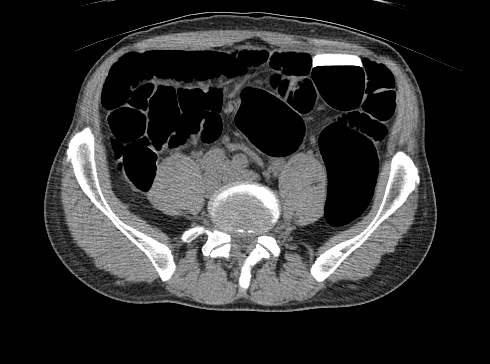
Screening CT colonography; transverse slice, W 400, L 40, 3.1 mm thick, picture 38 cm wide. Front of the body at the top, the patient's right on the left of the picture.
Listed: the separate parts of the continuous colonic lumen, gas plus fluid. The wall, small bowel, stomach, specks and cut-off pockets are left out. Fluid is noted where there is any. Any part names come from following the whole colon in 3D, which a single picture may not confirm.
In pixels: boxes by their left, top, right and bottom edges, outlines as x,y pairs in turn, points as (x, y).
The fluid lies against the front wall of the bowel, so the patient is prone.
Level: about 3 cm below the iliac crests. Colon lumen: 3 pieces.
1. Loop of colon, near the midline: (l=235, t=90, r=303, b=155); 3.8 cm wide.
2. Loop of colon, on the patient's left: (l=312, t=55, r=362, b=109); 3.6 cm wide; fluid fills about 25%, tagged (960 HU), up to 11 mm deep, fluid at (l=314, t=55, r=360, b=68).
3. Loop of colon, on the patient's left: (l=320, t=127, r=377, b=224); 4.0 cm wide.
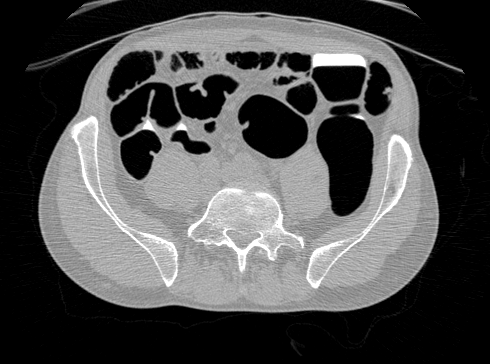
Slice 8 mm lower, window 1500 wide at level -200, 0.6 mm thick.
The open lumen of the colon shows in 3 places.
1. Loop of colon, near the midline: (l=238, t=95, r=307, b=157); 4.0 cm wide.
2. Loop of colon, on the patient's left: (l=312, t=54, r=365, b=100); 3.5 cm wide; 30% of it is fluid, tagged bright, near 940 HU, up to 12 mm deep, fluid at (l=313, t=54, r=365, b=68).
3. Loop of colon, on the patient's left: (l=317, t=105, r=372, b=215); 4.1 cm wide; gas-filled; some tagged residue lies along the wall.
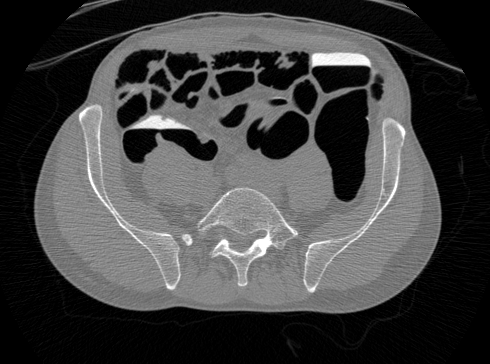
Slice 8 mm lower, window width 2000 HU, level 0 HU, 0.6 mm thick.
Colon lumen: 4 pieces.
1. Loop of colon, near the midline: outline (240,105,245,105,246,107,239,123,234,126,224,125,221,121,235,107); 1.1 cm wide.
2. Loop of colon, on the patient's left: outline (290,111,300,115,307,122,308,134,301,145,279,158,265,155,260,146,254,149,250,147,247,134,255,121,261,119,256,129,258,131,263,129,264,134); 2.7 cm wide.
3. Loop of colon, on the patient's left: (l=312, t=52, r=370, b=92); 2.8 cm wide; fluid fills about 40%, tagged (930 HU), up to 13 mm deep, fluid at (l=312, t=52, r=370, b=68).
4. Loop of colon, on the patient's left: (l=315, t=90, r=368, b=200); 4.0 cm wide.